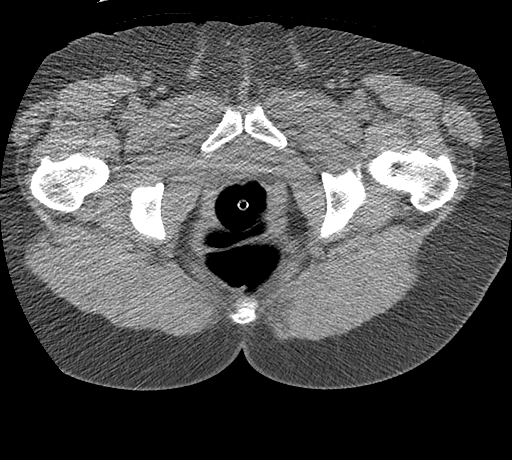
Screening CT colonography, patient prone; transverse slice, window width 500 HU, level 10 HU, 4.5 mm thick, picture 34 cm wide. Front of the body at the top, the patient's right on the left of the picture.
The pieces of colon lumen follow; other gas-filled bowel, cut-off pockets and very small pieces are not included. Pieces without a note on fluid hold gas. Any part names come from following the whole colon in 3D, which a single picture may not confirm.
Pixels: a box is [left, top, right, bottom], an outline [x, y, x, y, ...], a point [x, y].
Height: about 14 cm below the top of the iliac crests. Colon lumen: 2 pieces.
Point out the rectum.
Rectum near the sigmoid colon, near the midline, [212, 248, 273, 285], 2.2 cm wide; near the midline, outline [249, 185, 256, 185, 263, 190, 262, 204, 259, 207, 255, 203, 250, 204, 253, 206, 255, 214, 246, 226, 240, 228, 230, 227, 223, 222, 218, 214, 217, 205, 219, 199, 228, 189, 237, 189, 240, 191], 2.2 cm wide.